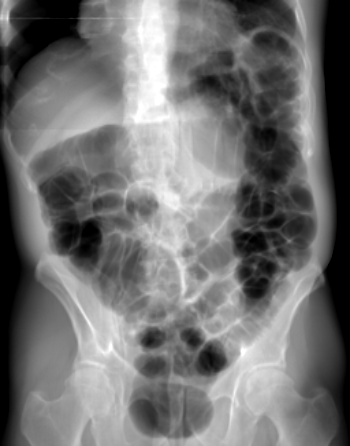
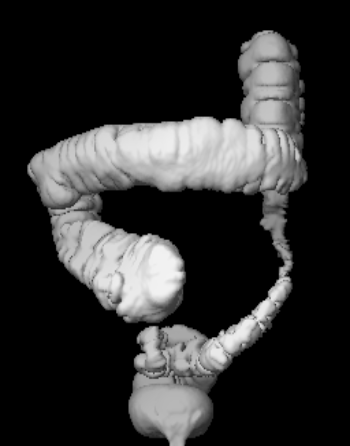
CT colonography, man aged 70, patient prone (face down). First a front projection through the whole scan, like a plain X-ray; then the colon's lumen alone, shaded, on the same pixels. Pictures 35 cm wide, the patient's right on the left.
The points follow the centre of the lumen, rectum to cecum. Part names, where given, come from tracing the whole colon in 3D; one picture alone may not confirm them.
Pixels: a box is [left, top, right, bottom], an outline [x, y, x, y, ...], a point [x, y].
Rectum: [182, 436] -> [197, 414] -> [169, 414] -> [156, 401].
Upper rectum or lowest sigmoid colon: [156, 401] -> [183, 377] -> [204, 356].
Sigmoid colon: [204, 356] -> [172, 340] -> [148, 341] -> [152, 346] -> [143, 363] -> [170, 360] -> [207, 361] -> [215, 363] -> [224, 355] -> [254, 329] -> [278, 300] -> [281, 293].
Junction of the sigmoid and descending colon: [281, 293] -> [283, 277] -> [289, 262] -> [284, 252].
Descending colon: [284, 252] -> [277, 228] -> [274, 193] -> [283, 154] -> [290, 118] -> [276, 82] -> [268, 55].
Left colic (splenic) flexure: [268, 55] -> [267, 44] -> [276, 81].
Transverse colon: [276, 81] -> [275, 118] -> [279, 157] -> [281, 168] -> [245, 166] -> [206, 167] -> [166, 165] -> [129, 156] -> [103, 155].
Hepatic flexure: [103, 155] -> [70, 164] -> [57, 182].
Ascending colon: [57, 182] -> [74, 215] -> [76, 245] -> [84, 255].
Cecum-ascending junction: [84, 255] -> [109, 267].
Cecum: [109, 267] -> [143, 274] -> [149, 275].
Centerline length 158 cm. It holds 2,080 mL of gas and 210 mL of fluid. The largest share of the fluid, 150 mL, is in the transverse colon. The lumen is widest in the cecum (5.1 cm). The splenic flexure is 21 cm and the hepatic flexure 8 cm above the iliac crests.